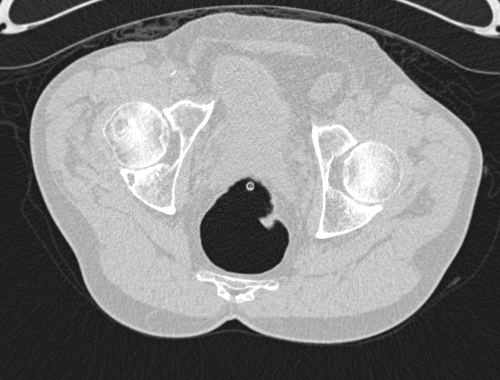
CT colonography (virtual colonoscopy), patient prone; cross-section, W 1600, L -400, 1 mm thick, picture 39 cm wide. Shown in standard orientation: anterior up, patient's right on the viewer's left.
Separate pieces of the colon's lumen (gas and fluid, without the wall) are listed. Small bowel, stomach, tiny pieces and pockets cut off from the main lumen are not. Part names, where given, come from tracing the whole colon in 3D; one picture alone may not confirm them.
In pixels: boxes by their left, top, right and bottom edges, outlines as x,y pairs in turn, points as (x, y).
The slice lies about 14 cm below the top of the iliac crests. Colon lumen: one piece.
1. Rectum, near the midline: (l=200, t=179, r=287, b=273); 4.8 cm wide; gas-filled, no fluid.